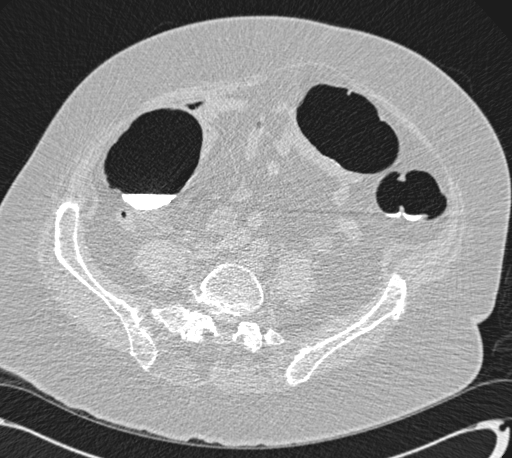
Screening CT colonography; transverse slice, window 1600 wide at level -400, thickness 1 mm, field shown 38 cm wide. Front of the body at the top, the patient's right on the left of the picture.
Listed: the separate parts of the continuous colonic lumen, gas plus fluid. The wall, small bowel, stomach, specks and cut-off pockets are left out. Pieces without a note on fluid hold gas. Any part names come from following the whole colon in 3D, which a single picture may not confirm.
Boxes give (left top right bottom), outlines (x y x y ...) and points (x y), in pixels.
The fluid lies against the posterior wall of the bowel, so the patient is supine.
The slice lies about 3 cm below the top of the iliac crests. 3 separate pieces of colon lumen.
1. Colonic loop, on the patient's right: (105 109 201 209); 5.8 cm wide; fluid fills about 10%, tagged (2040 HU), up to 13 mm deep, fluid at (123 192 174 209).
2. Colonic loop, on the patient's left: (297 85 397 172); 4.9 cm wide.
3. Colonic loop, on the patient's left: (377 171 445 220); 2.8 cm wide; 10% of it is fluid, tagged bright, near 750 HU, fluid at (387 209 422 220).